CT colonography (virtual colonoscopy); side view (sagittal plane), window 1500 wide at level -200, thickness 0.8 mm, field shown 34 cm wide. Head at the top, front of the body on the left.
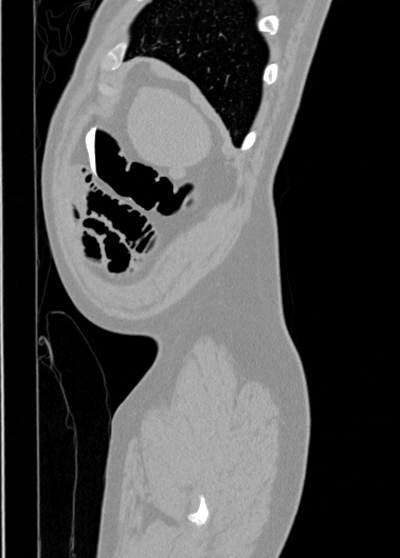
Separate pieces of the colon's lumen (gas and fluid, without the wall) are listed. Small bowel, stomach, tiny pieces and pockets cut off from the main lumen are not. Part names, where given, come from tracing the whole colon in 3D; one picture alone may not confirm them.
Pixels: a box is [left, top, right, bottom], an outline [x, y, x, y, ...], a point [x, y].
The fluid lies against the anterior wall of the bowel, so the patient is prone.
The plane lies 14 cm left of the midline. The open lumen of the colon shows in one place.
1. Descending colon near the left colic (splenic) flexure: outline [92, 129, 103, 131, 115, 141, 119, 149, 117, 154, 125, 160, 126, 172, 135, 162, 154, 170, 157, 173, 153, 178, 156, 183, 165, 177, 174, 194, 186, 185, 191, 186, 178, 208, 164, 214, 157, 209, 160, 204, 158, 200, 152, 207, 144, 208, 131, 196, 118, 193, 94, 173, 86, 143, 86, 136]; 2.6 cm wide; 10% of it is fluid, contrast-tagged, about 1220 HU, up to 9 mm deep, fluid at [86, 129, 96, 172].